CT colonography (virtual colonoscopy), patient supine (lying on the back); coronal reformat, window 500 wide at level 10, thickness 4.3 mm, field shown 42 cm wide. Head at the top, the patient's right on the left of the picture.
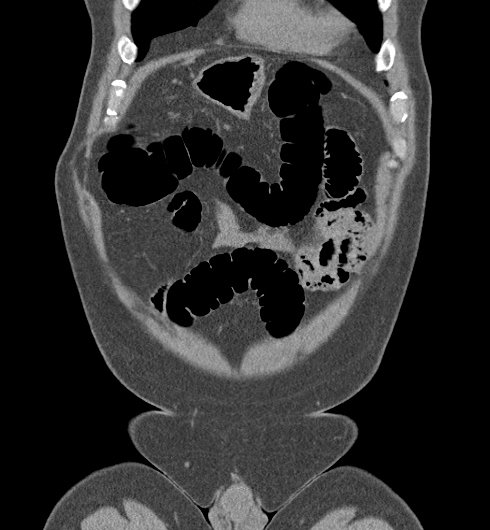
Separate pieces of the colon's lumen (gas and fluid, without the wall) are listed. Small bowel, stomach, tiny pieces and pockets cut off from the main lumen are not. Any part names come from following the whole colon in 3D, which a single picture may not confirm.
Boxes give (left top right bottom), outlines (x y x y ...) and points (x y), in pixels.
7 separate pieces of colon lumen.
1. Transverse colon near the right colic (hepatic) flexure, on the patient's right: (99 145 176 205); 4.2 cm wide; gas-filled, no fluid.
2. Right colic (hepatic) flexure, on the patient's right: (114 136 127 145); 0.7 cm wide; filled with gas.
3. Transverse colon, on the patient's right: outline (174 137 180 138 191 168 190 171 183 177 179 177 177 171 171 166 165 148 165 142); 1.6 cm wide; gas only.
4. Sigmoid colon, across the midline: outline (242 249 270 251 275 257 273 265 279 260 284 263 282 274 288 269 295 274 296 284 302 290 302 312 292 328 281 333 269 328 272 320 262 318 265 305 260 303 266 294 258 294 251 276 243 290 231 285 226 301 216 295 217 306 209 305 207 312 199 315 184 305 186 321 171 316 169 293 178 281 186 284 186 277 191 277 202 263 212 270 211 260 217 256 227 254 232 264 233 254); 3.1 cm wide; gas only.
5. Transverse colon, on the patient's right: (189 129 220 164); 1.8 cm wide; gas-filled, no fluid.
6. Transverse colon, near the midline: (222 156 238 173); 1.1 cm wide; gas-filled, no fluid.
7. Transverse colon near the splenic flexure, on the patient's left: outline (289 64 301 64 314 74 319 73 327 84 323 91 311 74 308 81 318 98 303 106 307 110 314 108 320 120 321 160 311 202 301 217 273 224 248 211 246 203 231 194 228 183 239 169 246 167 258 175 251 193 262 183 267 185 270 196 276 184 283 193 282 182 286 180 281 175 282 166 298 165 282 158 286 144 301 143 285 139 281 125 283 120 298 120 307 113 276 114 269 99 271 85 284 81 278 73); 2.7 cm wide; filled with gas.